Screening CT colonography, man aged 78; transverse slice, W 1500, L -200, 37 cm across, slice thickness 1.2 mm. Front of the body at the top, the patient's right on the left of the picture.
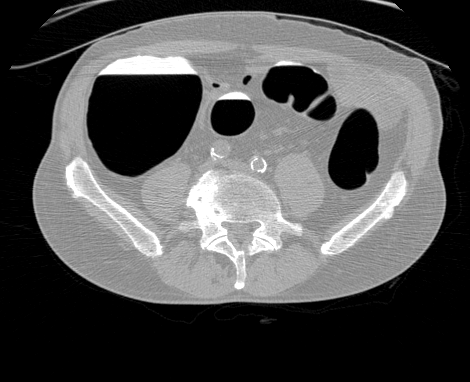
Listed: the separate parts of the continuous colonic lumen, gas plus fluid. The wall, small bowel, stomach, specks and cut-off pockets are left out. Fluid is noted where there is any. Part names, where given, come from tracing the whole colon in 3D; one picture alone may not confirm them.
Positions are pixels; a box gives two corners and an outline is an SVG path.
Patient prone: fluid settles along the anterior wall.
The slice lies about 2 cm below the top of the iliac crests. Colon lumen: 5 pieces.
1. Colon, on the patient's right: x1=87 y1=55 x2=201 y2=175; 8.1 cm wide; about 15% fluid, tagged (630 HU), up to 17 mm deep, fluid at x1=98 y1=55 x2=196 y2=76.
2. Colon, near the midline: x1=211 y1=92 x2=254 y2=135; 3.2 cm wide; about 15% fluid, tagged (740 HU), up to 8 mm deep, fluid at x1=217 y1=92 x2=248 y2=101.
3. Colon, on the patient's left: outline M280 61L299 63L300 67L310 69L322 77L326 83V89L301 111L294 108L295 97L290 92L286 101L283 102L267 96L264 92V80L274 65Z; 2.6 cm wide; fluid fills about 5%, tagged (490 HU), up to 5 mm deep, fluid at x1=274 y1=61 x2=299 y2=66.
4. Colon, on the patient's left: outline M329 97L333 98L335 105L334 111L331 116L324 119H317L309 115L318 105Z; 1.3 cm wide.
5. Colon, on the patient's left: x1=329 y1=109 x2=377 y2=188; 3.4 cm wide.